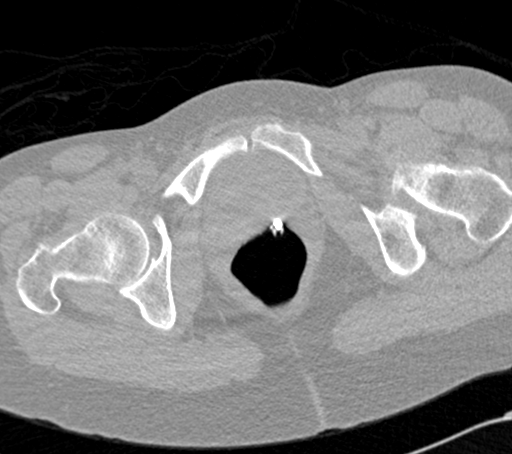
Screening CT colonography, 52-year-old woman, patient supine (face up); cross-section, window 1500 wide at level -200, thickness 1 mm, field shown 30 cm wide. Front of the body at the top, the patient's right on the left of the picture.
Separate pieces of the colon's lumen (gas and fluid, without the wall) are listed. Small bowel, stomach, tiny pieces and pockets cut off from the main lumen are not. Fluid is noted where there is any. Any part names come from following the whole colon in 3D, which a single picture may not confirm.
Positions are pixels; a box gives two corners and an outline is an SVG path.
The slice lies about 15 cm below the iliac crests. The open lumen of the colon shows in one place.
Rectum, near the midline, at x1=232 y1=229 x2=305 y2=304: 3.5 cm wide.